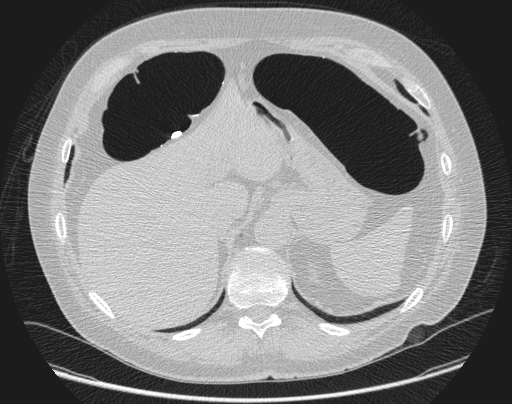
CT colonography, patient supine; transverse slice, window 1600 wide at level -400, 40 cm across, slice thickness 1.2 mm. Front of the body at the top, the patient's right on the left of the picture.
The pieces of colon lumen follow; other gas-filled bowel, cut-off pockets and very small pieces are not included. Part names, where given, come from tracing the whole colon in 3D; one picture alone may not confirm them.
In pixels: boxes by their left, top, right and bottom edges, outlines as x,y pairs in turn, points as (x, y).
Level: about 16 cm above the top of the iliac crests. Colon lumen: 2 pieces.
Transverse colon, on the patient's right, at outline (194,52,212,54,222,64,223,78,211,102,199,112,187,113,190,123,186,129,173,131,144,155,121,160,109,154,103,143,102,119,117,84,132,74,138,85,138,66,154,57): 5.2 cm wide, gas-filled; some tagged residue lies along the wall. Left colic (splenic) flexure running into the transverse colon, on the patient's left, at outline (277,54,318,57,343,66,408,116,416,126,408,136,416,134,423,163,417,184,396,194,361,184,303,120,262,95,255,85,255,68,266,57): 5.9 cm wide, filled with gas.